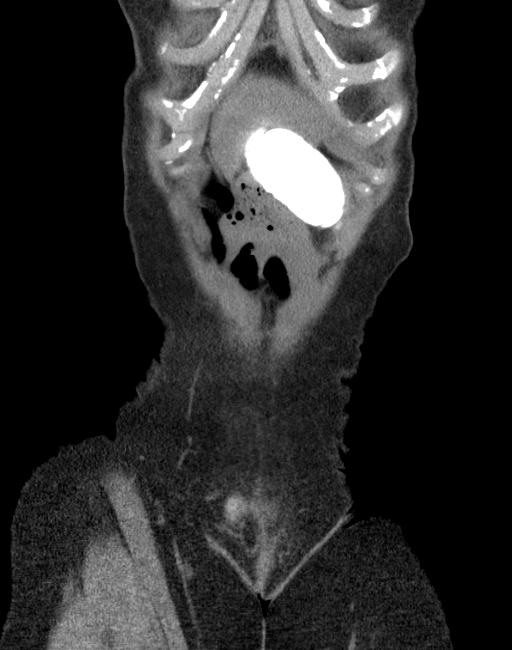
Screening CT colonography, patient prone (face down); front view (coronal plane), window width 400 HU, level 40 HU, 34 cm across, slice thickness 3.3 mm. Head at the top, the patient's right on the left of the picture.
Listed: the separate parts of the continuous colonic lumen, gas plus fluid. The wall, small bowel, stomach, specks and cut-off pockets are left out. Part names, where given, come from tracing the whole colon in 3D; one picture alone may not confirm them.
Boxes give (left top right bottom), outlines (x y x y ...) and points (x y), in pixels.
One piece of colon lumen.
1. Loop of colon, near the midline: outline (274 129 298 136 326 160 338 178 342 205 335 222 308 222 268 191 252 173 246 157 249 141 253 135); 4.0 cm wide; fluid-filled, almost no gas, contrast-tagged, about 970 HU.